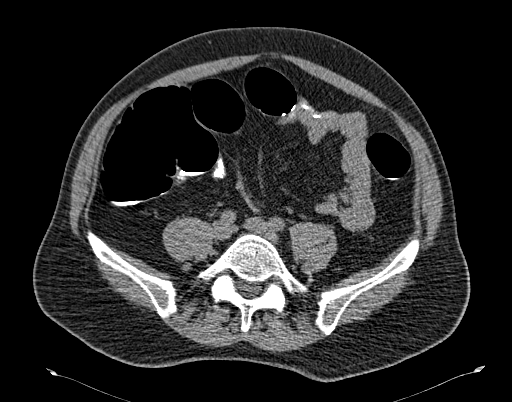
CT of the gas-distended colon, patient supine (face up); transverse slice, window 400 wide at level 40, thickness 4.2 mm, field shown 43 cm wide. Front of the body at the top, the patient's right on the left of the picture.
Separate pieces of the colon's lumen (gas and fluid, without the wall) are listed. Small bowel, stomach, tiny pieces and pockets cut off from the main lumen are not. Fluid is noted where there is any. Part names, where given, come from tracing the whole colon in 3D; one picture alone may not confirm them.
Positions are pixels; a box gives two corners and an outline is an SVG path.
The slice lies about 2 cm below the top of the iliac crests. The open lumen of the colon shows in 4 places.
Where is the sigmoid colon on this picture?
On the patient's right, x1=192 y1=80 x2=243 y2=130, 3.6 cm wide; near the midline, x1=246 y1=69 x2=295 y2=114, 3.2 cm wide.
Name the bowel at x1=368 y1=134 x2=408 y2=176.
Sigmoid-descending junction, 2.7 cm wide.
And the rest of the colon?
Cecum near the ascending colon, on the patient's right, outline M169 87L188 92L191 116L214 140L216 157L201 173L183 175L181 160L175 156L173 173L163 174L170 180L165 190L136 203H115L102 182L104 174L119 184L104 165L108 146L126 112L136 109L134 104L142 95Z, 5.3 cm wide, under 5% fluid, tagged (760 HU), up to 4 mm deep, fluid at x1=181 y1=170 x2=192 y2=175 and x1=116 y1=200 x2=137 y2=204.
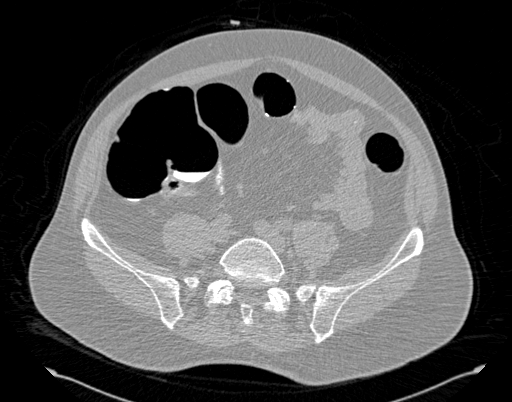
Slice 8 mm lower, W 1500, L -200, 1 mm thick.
4 separate pieces of colon lumen.
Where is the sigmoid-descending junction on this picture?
On the patient's left, x1=366 y1=133 x2=402 y2=171, 2.6 cm wide.
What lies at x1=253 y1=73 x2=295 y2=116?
Sigmoid colon, 2.6 cm wide.
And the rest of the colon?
Cecum near the ascending colon, on the patient's right, x1=107 y1=87 x2=217 y2=201, 5.6 cm wide, about 5% fluid, contrast-tagged, about 1040 HU, up to 11 mm deep, fluid at x1=173 y1=169 x2=209 y2=181.
Sigmoid colon, near the midline, x1=197 y1=84 x2=247 y2=143, 3.7 cm wide.
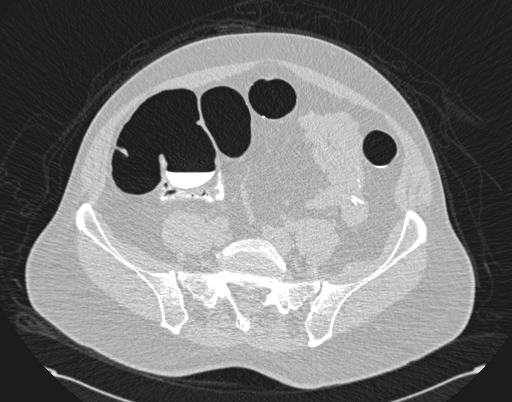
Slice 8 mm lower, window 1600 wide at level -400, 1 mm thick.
4 separate pieces of colon lumen.
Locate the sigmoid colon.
Near the midline, x1=201 y1=87 x2=250 y2=156, 3.6 cm wide; near the midline, x1=249 y1=79 x2=295 y2=118, 3.1 cm wide.
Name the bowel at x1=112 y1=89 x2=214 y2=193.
Cecum near the ascending colon, 5.0 cm wide, fluid fills about 10%, tagged bright, near 1060 HU, up to 16 mm deep, fluid at x1=167 y1=170 x2=213 y2=188.
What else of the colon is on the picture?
Sigmoid-descending junction, on the patient's left, x1=363 y1=131 x2=395 y2=164, 2.5 cm wide, gas, with bright residue at its wall.